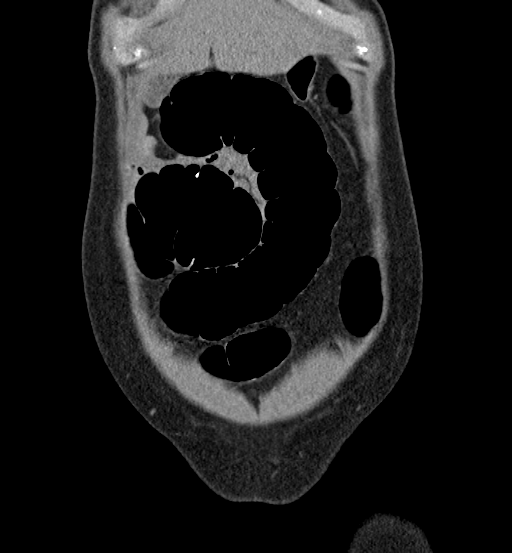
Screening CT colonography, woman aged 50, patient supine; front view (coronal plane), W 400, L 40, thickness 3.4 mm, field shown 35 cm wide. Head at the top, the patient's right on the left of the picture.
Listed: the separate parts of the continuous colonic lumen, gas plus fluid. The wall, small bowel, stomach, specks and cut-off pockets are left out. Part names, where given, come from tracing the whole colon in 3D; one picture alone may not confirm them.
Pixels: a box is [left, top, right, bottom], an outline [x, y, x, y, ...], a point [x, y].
5 separate pieces of colon lumen.
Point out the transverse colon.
Across the midline, outline [205, 74, 225, 74, 229, 81, 242, 75, 281, 87, 319, 130, 338, 198, 326, 253, 301, 289, 272, 314, 220, 338, 175, 327, 165, 312, 166, 296, 177, 298, 170, 287, 180, 275, 239, 269, 266, 244, 265, 225, 275, 222, 266, 208, 280, 197, 264, 196, 259, 176, 267, 169, 252, 165, 255, 145, 245, 153, 235, 147, 236, 134, 229, 144, 219, 134, 219, 147, 204, 154, 179, 150, 165, 137, 164, 102, 173, 106, 175, 87], 4.5 cm wide, gas-filled, no fluid; near the midline, outline [269, 330, 281, 331, 288, 345, 280, 360, 259, 375, 236, 379, 226, 373, 216, 372, 205, 363, 204, 358, 208, 350, 222, 349, 226, 367, 231, 373, 228, 345, 239, 337], 2.7 cm wide, no fluid.
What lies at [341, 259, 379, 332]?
Sigmoid colon, 2.5 cm wide, no fluid.
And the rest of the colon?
Cecum near the ascending colon, on the patient's right, [130, 166, 260, 275], 5.0 cm wide, no fluid.
Splenic flexure, on the patient's left, [333, 83, 342, 98], 0.6 cm wide, no fluid.